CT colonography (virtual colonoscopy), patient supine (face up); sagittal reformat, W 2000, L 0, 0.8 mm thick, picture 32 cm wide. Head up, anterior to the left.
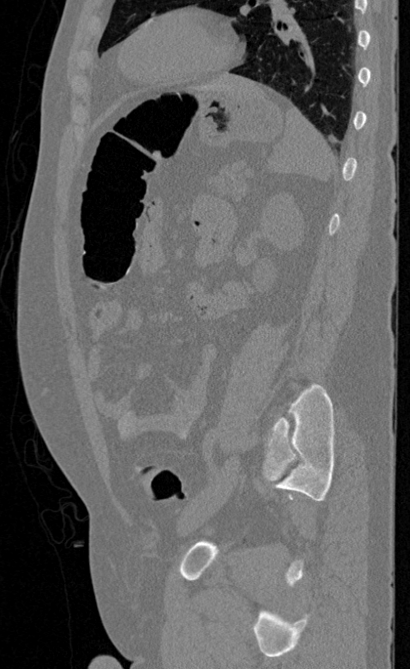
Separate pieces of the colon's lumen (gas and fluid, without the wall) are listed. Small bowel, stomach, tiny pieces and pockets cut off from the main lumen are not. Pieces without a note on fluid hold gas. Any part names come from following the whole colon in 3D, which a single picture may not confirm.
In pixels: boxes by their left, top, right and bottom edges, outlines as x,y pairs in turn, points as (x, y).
The plane lies 5 cm left of the midline. The open lumen of the colon shows in 3 places.
1. Transverse colon: (l=81, t=132, r=155, b=281); 4.3 cm wide.
2. Splenic flexure running into the transverse colon: outline (182,94,192,96,197,108,171,155,165,157,158,149,151,152,135,139,114,129,120,119,125,119,143,102,159,99,162,95,177,95,182,101); 3.9 cm wide.
3. Sigmoid colon: (l=152, t=470, r=183, b=499); 1.9 cm wide.